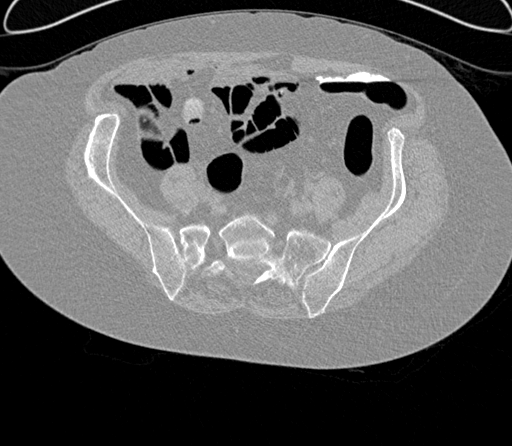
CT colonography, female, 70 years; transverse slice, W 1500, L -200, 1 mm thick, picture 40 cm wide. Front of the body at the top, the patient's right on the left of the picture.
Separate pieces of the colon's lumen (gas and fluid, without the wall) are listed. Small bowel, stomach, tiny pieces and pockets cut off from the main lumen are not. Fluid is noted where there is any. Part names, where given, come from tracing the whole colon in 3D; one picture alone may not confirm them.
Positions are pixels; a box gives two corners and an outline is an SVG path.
Position: prone (face down), as the fluid layers on the front side.
Level: about 5 cm below the iliac crests. 3 separate pieces of colon lumen.
1. Loop of colon, near the midline: x1=207 y1=153 x2=241 y2=191; 2.6 cm wide.
2. Loop of colon, on the patient's left: outline M358 72L380 75L389 79L403 91L405 95L404 104L397 108L387 102L374 101L367 95L365 89L359 91H328L321 87V78H345Z; 2.0 cm wide; 30% of it is fluid, tagged bright, near 750 HU, up to 10 mm deep, fluid at x1=320 y1=72 x2=390 y2=84.
3. Loop of colon, on the patient's left: x1=344 y1=116 x2=371 y2=174; 2.0 cm wide.